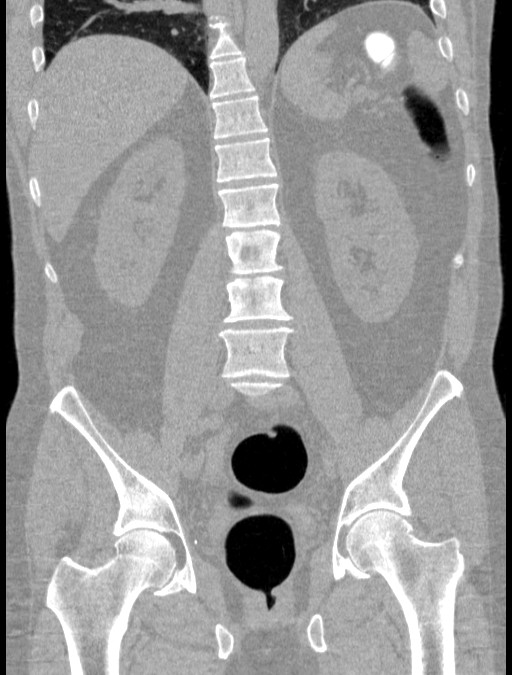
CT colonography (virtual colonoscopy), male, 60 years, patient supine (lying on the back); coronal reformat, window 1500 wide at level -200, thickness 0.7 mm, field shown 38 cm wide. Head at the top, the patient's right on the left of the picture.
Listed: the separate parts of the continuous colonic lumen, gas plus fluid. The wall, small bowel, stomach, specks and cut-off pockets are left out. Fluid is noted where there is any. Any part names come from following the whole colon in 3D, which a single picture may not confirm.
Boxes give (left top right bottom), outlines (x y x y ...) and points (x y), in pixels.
The open lumen of the colon shows in 4 places.
1. Rectum, near the midline: outline (263 516 278 518 287 525 294 553 287 575 267 593 273 602 269 607 264 590 247 585 231 570 226 548 229 533 238 522); 4.9 cm wide.
2. Rectosigmoid region, near the midline: (232 427 306 492); 4.0 cm wide.
3. Descending colon running into the left colic (splenic) flexure, on the patient's left: (364 30 395 71); 2.1 cm wide; fluid-filled, almost no gas, tagged bright, near 1020 HU.
4. Descending colon, on the patient's left: outline (410 99 416 99 415 102 421 102 423 106 425 103 429 103 431 108 435 109 435 112 440 118 443 129 443 142 440 141 431 144 423 138 420 127 416 121 417 115 415 113 415 108 410 107); 1.7 cm wide.